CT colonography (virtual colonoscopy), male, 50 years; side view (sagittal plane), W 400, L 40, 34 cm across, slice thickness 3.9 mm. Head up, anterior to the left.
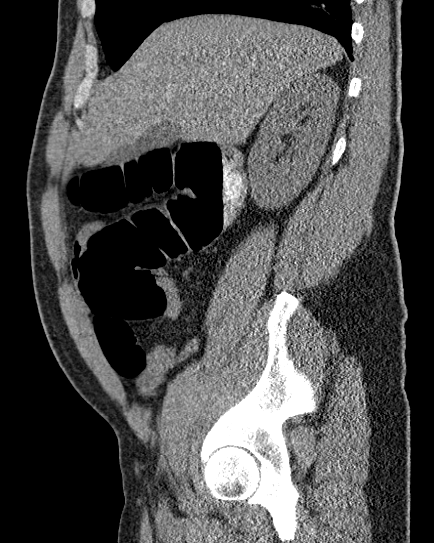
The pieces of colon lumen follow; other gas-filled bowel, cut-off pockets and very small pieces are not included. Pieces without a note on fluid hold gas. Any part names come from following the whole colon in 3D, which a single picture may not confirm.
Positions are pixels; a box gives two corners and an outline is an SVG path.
The fluid lies against the posterior wall of the bowel, so the patient is supine (face up).
The plane lies 7 cm right of the midline. Colon lumen: 8 pieces.
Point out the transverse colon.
x1=70 y1=183 x2=77 y2=200, 0.6 cm wide; x1=81 y1=168 x2=123 y2=210, 3.0 cm wide; x1=125 y1=164 x2=141 y2=200, 1.0 cm wide; x1=140 y1=151 x2=171 y2=193, 1.7 cm wide.
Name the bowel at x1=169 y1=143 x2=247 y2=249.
Right colic (hepatic) flexure running into the ascending colon, 4.3 cm wide, about 30% fluid, about 130 HU, up to 23 mm deep, fluid at x1=218 y1=148 x2=247 y2=236.
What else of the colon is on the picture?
Cecum near the ascending colon, x1=80 y1=220 x2=164 y2=317, 4.2 cm wide.
Sigmoid colon, x1=97 y1=321 x2=143 y2=375, 2.4 cm wide.
Ascending colon near the cecum, outline M147 211H157L165 219L184 245V251H179L171 256L144 230L136 221L135 217L136 214H145Z, 1.8 cm wide.